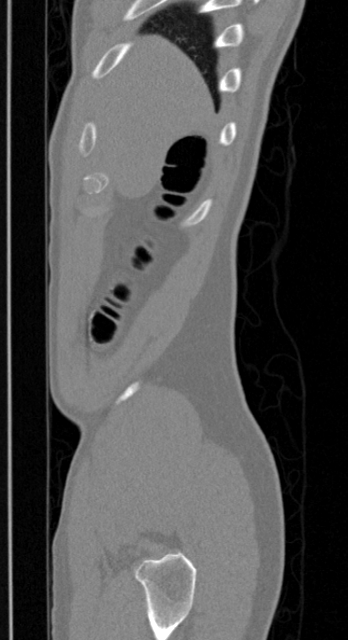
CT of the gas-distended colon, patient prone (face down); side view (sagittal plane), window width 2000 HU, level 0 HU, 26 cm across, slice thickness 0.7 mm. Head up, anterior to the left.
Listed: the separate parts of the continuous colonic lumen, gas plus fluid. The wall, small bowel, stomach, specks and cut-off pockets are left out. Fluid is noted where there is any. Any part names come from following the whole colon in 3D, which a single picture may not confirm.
Positions are pixels; a box gives two corners and an outline is an SVG path.
The plane lies 13 cm right of the midline. Colon lumen: 6 pieces.
1. Cecum: x1=92 y1=314 x2=114 y2=342; 1.4 cm wide.
2. Cecum-ascending junction: x1=115 y1=287 x2=126 y2=299; 0.7 cm wide.
3. Ascending colon: x1=137 y1=248 x2=149 y2=261; 0.7 cm wide.
4. Ascending colon: x1=156 y1=207 x2=172 y2=217; 0.8 cm wide.
5. Ascending colon near the right colic (hepatic) flexure: x1=161 y1=137 x2=205 y2=192; 2.3 cm wide.
6. Ascending colon: x1=163 y1=194 x2=184 y2=204; 0.7 cm wide.